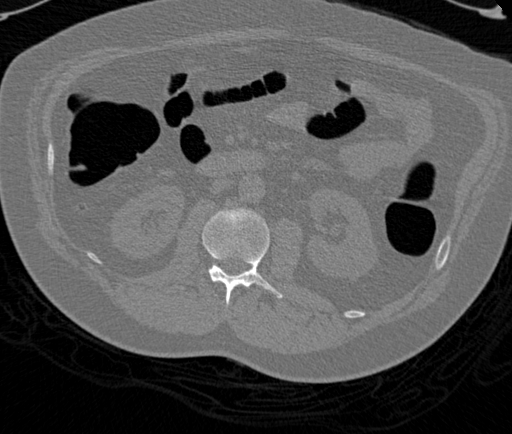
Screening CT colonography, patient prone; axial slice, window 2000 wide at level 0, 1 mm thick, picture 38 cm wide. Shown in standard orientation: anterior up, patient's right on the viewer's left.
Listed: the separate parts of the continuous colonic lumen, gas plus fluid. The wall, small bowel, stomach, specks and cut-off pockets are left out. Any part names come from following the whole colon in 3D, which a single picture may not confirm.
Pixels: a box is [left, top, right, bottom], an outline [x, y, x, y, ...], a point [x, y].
Level: about 8 cm above the iliac crests. The open lumen of the colon shows in 4 places.
1. Upper cecum or lowest ascending colon, on the patient's right: [68, 95, 80, 111]; 0.8 cm wide; no fluid.
2. Upper cecum or lowest ascending colon, on the patient's right: [69, 102, 159, 185]; 4.8 cm wide; gas only.
3. Descending colon, on the patient's left: [386, 203, 434, 254]; 3.5 cm wide; filled with gas.
4. Descending colon, on the patient's left: [401, 163, 433, 199]; 1.8 cm wide; no fluid.
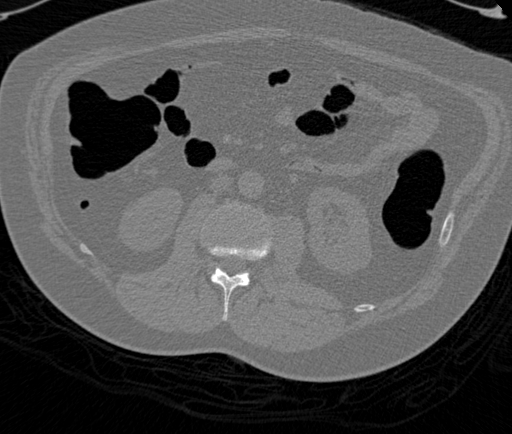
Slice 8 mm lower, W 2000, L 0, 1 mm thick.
2 separate pieces of colon lumen.
1. Cecum near the ascending colon, on the patient's right: [69, 82, 160, 177]; 4.7 cm wide; gas only.
2. Descending colon, on the patient's left: [383, 151, 443, 248]; 3.3 cm wide; gas-filled, no fluid.
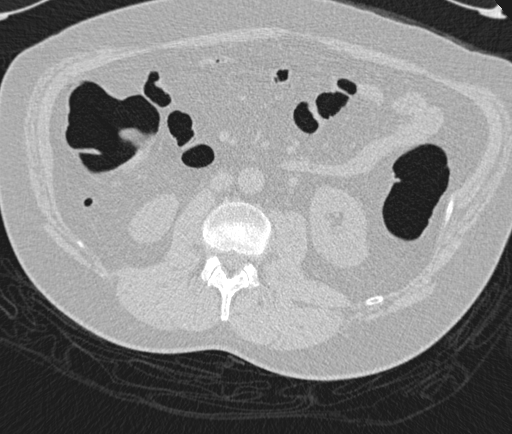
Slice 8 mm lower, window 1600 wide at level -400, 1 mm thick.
Colon lumen: 2 pieces.
1. Cecum near the ascending colon, on the patient's right: outline [85, 82, 97, 85, 118, 101, 139, 95, 158, 114, 155, 131, 145, 132, 135, 126, 118, 130, 121, 140, 135, 149, 129, 158, 109, 169, 90, 169, 80, 154, 99, 156, 102, 152, 94, 147, 73, 147, 66, 137, 70, 97]; 3.9 cm wide; no fluid.
2. Descending colon, on the patient's left: [383, 145, 448, 239]; 3.5 cm wide; gas only.